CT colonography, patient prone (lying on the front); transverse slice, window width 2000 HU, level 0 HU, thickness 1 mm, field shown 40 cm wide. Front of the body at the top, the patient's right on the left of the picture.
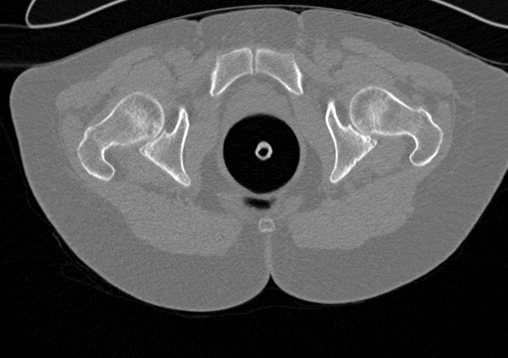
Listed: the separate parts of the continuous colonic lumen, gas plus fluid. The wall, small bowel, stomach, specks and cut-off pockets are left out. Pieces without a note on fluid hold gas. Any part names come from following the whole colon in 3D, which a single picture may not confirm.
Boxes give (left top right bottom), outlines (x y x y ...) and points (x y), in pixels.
Level: about 16 cm below the top of the iliac crests. Colon lumen: 2 pieces.
1. Rectum, near the midline: (224 116 298 192) (without the non-lumen island at outline (263 139 266 140 272 146 273 153 271 157 267 160 260 161 255 156 254 149 256 144)); 2.5 cm wide; gas, with bright residue at its wall.
2. Rectum, near the midline: (249 200 268 207); 0.5 cm wide.
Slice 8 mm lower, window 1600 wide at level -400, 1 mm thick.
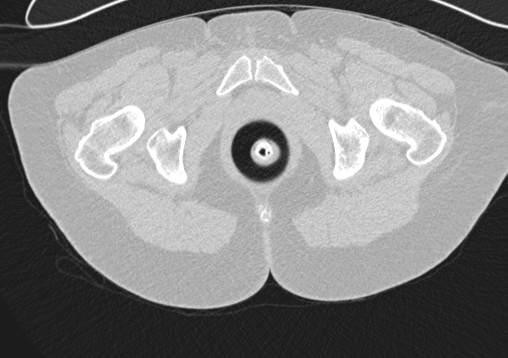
The open lumen of the colon shows in one place.
1. Rectum, near the midline: outline (256 122 268 123 279 129 286 145 286 161 282 169 276 175 264 180 249 177 242 172 232 155 232 145 236 134 241 128) (without the non-lumen island at outline (265 135 275 140 282 150 281 157 273 165 266 168 257 166 249 156 249 149 252 143 257 138)); 1.5 cm wide.